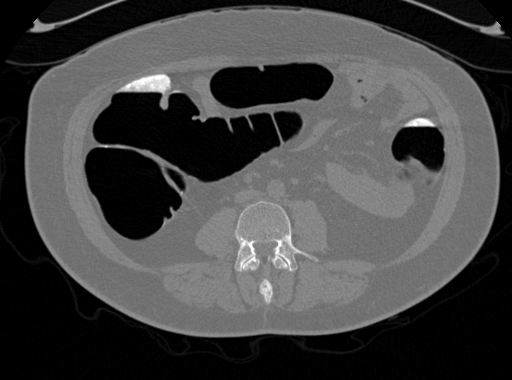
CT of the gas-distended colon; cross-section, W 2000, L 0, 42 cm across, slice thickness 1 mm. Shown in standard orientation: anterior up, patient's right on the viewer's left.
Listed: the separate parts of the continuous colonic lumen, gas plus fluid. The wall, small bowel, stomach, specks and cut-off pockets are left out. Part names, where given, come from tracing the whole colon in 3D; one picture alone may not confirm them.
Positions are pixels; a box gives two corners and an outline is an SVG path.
The fluid lies against the anterior wall of the bowel, so the patient is prone (lying on the front).
Height: about 4 cm above the top of the iliac crests. The open lumen of the colon shows in 6 places.
Ascending colon, on the patient's right, at x1=85 y1=148 x2=181 y2=238: 5.7 cm wide, gas, with bright residue at its wall. Transverse colon, on the patient's right, at outline M155 74L163 75V92L158 101L162 110L169 106L168 78L170 88L184 94L196 107L198 114L191 116L193 121L203 123L209 118H220L233 133L230 120L244 117L253 132L249 116L265 113L270 116L279 144L230 174L202 180L149 149L98 141L93 132L95 121L112 103L117 90L133 80Z: 4.7 cm wide, 5% of it is fluid, contrast-tagged, about 800 HU, up to 16 mm deep, fluid at x1=117 y1=74 x2=163 y2=93 and x1=168 y1=85 x2=177 y2=94. Ascending colon, on the patient's right, at x1=168 y1=169 x2=184 y2=188: 0.6 cm wide, gas only. Sigmoid colon, across the midline, at x1=210 y1=63 x2=332 y2=107: 3.3 cm wide, gas-filled, no fluid. Transverse colon, near the midline, at x1=274 y1=112 x2=301 y2=140: 1.8 cm wide, gas only. Descending colon, on the patient's left, at x1=392 y1=118 x2=443 y2=168: 3.1 cm wide, about 15% fluid, tagged bright, near 820 HU, up to 8 mm deep, fluid at x1=404 y1=118 x2=435 y2=127.